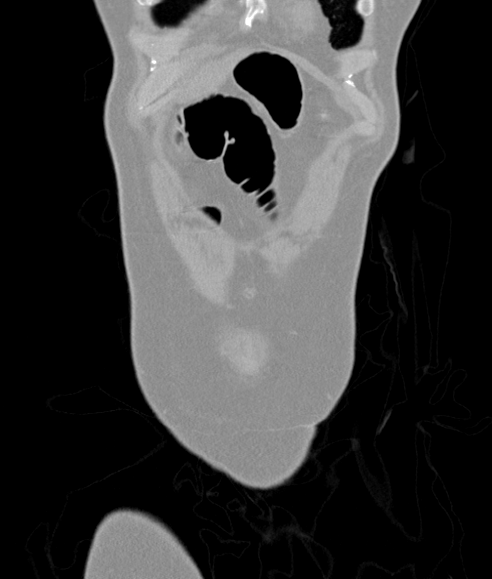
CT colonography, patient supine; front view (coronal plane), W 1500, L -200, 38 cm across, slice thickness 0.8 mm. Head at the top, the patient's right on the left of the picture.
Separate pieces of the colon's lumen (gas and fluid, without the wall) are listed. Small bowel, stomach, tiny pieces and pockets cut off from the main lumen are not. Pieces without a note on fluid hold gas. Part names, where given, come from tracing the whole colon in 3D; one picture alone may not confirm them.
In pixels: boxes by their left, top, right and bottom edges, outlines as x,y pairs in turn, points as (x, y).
The open lumen of the colon shows in 2 places.
1. Transverse colon running into the hepatic flexure, near the midline: outline (217,95,242,100,264,125,273,167,269,183,260,192,258,188,246,191,242,187,249,177,236,182,227,174,224,156,229,144,236,140,233,136,229,138,227,129,223,132,221,152,214,158,198,156,190,145,184,110); 3.4 cm wide.
2. Transverse colon, near the midline: (l=259, t=191, r=272, b=204); 0.6 cm wide.